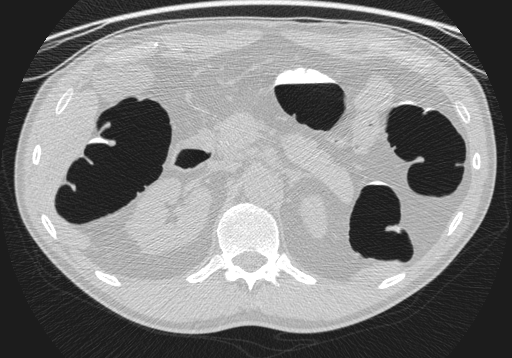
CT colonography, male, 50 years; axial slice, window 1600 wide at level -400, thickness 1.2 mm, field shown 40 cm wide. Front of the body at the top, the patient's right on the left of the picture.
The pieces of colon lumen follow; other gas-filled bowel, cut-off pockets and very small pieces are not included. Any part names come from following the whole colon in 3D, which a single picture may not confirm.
Pixels: a box is [left, top, right, bottom], an outline [x, y, x, y, ...], a point [x, y].
Position: prone, as the fluid layers on the front side.
The slice lies about 14 cm above the top of the iliac crests. Colon lumen: 4 pieces.
| Part | Side | Place | Width | Content |
| --- | --- | --- | --- | --- |
| transverse colon running into the right colic (hepatic) flexure | on the patient's right | outline [128, 98, 136, 99, 135, 102, 153, 101, 167, 115, 170, 141, 161, 171, 156, 179, 142, 186, 143, 190, 137, 190, 133, 198, 112, 212, 80, 223, 71, 222, 58, 212, 56, 195, 64, 185, 73, 192, 77, 190, 67, 179, 75, 161, 83, 158, 94, 164, 84, 152, 87, 145, 116, 144, 115, 139, 101, 135, 111, 122, 107, 120, 99, 128, 97, 122, 103, 112] | 4.4 cm | gas-filled; some tagged residue lies along the wall |
| transverse colon | on the patient's left | [275, 68, 343, 130] | 3.9 cm | about 25% fluid, contrast-tagged, about 670 HU, up to 14 mm deep, fluid at [276, 68, 334, 85] |
| descending colon near the left colic (splenic) flexure | on the patient's left | [349, 185, 412, 261] | 3.2 cm | gas, with bright residue at its wall |
| left colic (splenic) flexure running into the transverse colon | on the patient's left | [386, 101, 465, 196] | 3.5 cm | a little fluid, contrast-tagged, about 390 HU, up to 4 mm deep, fluid at [404, 101, 414, 105] |